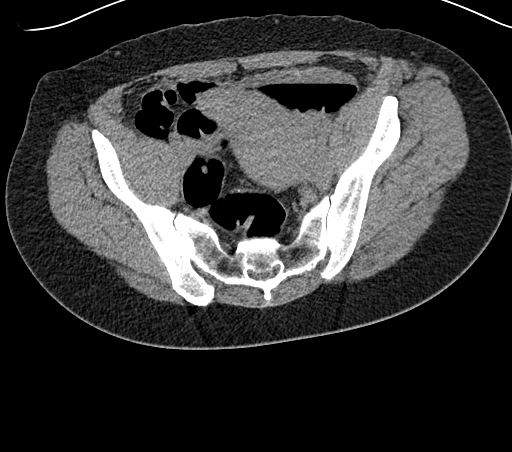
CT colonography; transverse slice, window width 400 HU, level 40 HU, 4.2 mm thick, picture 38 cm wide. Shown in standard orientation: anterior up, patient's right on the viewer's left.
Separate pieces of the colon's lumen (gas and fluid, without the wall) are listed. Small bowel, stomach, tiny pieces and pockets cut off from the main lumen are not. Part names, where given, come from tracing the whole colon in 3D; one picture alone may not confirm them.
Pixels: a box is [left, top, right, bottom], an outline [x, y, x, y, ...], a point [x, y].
Position: prone, as the fluid layers on the front side.
Level: about 8 cm below the top of the iliac crests. The open lumen of the colon shows in 3 places.
| Part | Side | Place | Width | Content |
| --- | --- | --- | --- | --- |
| sigmoid colon | on the patient's right | outline [212, 161, 221, 165, 218, 190, 211, 199, 204, 200, 202, 203, 194, 205, 186, 198, 184, 188, 186, 177, 189, 171, 195, 166, 202, 175, 213, 179, 214, 170, 209, 166] | 2.0 cm | filled with gas |
| sigmoid colon | near the midline | outline [245, 195, 266, 196, 273, 199, 284, 213, 282, 220, 272, 229, 260, 231, 252, 228, 258, 215, 256, 210, 251, 210, 242, 221, 241, 216, 238, 215, 231, 226, 222, 224, 213, 217, 211, 211, 218, 203, 224, 204, 228, 198] | 1.9 cm | gas only |
| sigmoid colon | on the patient's left | [265, 67, 354, 109] | 2.9 cm | about 45% fluid, untagged (50 HU), up to 16 mm deep, fluid at [265, 67, 352, 88] |
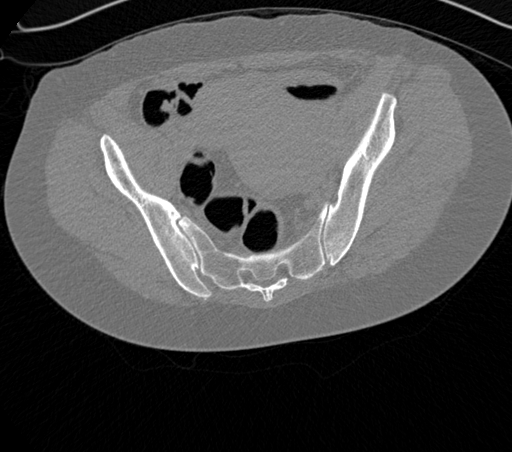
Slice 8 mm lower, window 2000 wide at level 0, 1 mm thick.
The open lumen of the colon shows in 4 places.
| Part | Side | Place | Width | Content |
| --- | --- | --- | --- | --- |
| sigmoid colon | on the patient's right | [181, 162, 213, 203] | 2.2 cm | no fluid |
| sigmoid colon | near the midline | [205, 198, 242, 230] | 2.2 cm | gas only |
| sigmoid colon | near the midline | [243, 212, 276, 250] | 2.2 cm | no fluid |
| sigmoid colon | on the patient's left | [288, 73, 335, 98] | 1.9 cm | about 50% fluid, not tagged, about 40 HU, up to 11 mm deep, fluid at [288, 73, 334, 87] |
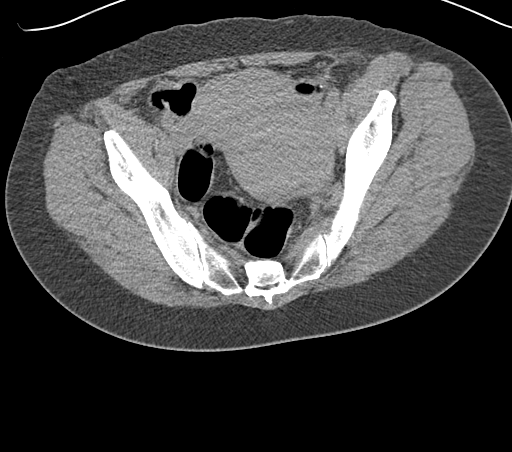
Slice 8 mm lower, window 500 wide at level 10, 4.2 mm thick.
The open lumen of the colon shows in 4 places.
| Part | Side | Place | Width | Content |
| --- | --- | --- | --- | --- |
| sigmoid colon | on the patient's right | [179, 151, 211, 198] | 2.2 cm | filled with gas |
| sigmoid colon | near the midline | outline [216, 198, 232, 200, 238, 214, 241, 215, 243, 213, 242, 211, 250, 211, 246, 225, 238, 238, 232, 240, 221, 236, 210, 226, 205, 218, 204, 209, 206, 205] | 2.3 cm | gas-filled, no fluid |
| sigmoid colon | near the midline | outline [269, 208, 273, 211, 279, 209, 287, 210, 290, 213, 290, 221, 285, 229, 279, 250, 270, 256, 259, 256, 247, 248, 246, 239, 254, 230, 269, 227, 270, 220, 267, 213] | 2.1 cm | gas-filled, no fluid |
| sigmoid colon | on the patient's left | [299, 81, 319, 91] | 0.8 cm | both gas and fluid |